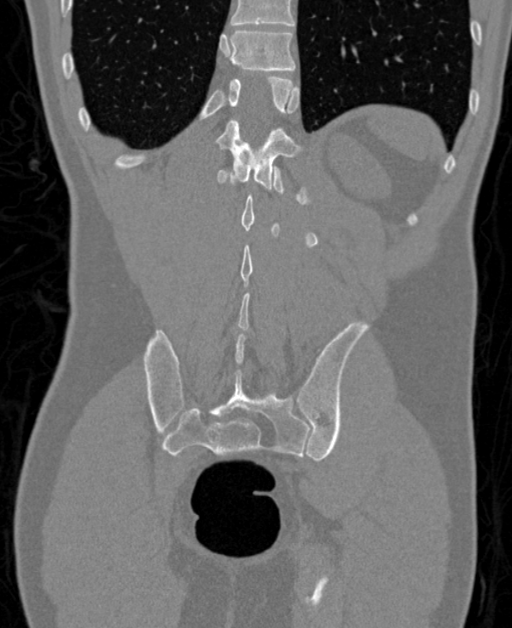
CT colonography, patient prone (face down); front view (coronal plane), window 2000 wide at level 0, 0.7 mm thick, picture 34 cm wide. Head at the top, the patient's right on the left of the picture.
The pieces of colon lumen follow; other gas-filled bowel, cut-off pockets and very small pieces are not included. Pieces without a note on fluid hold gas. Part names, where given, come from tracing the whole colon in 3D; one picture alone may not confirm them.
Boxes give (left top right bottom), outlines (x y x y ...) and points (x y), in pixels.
One piece of colon lumen.
1. Rectum near the sigmoid colon, near the midline: (191 462 279 557); 4.3 cm wide.